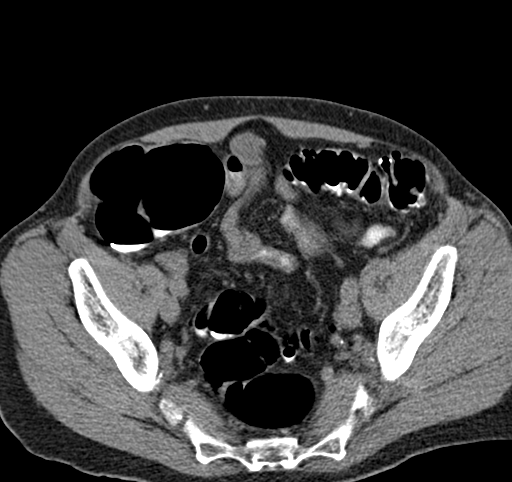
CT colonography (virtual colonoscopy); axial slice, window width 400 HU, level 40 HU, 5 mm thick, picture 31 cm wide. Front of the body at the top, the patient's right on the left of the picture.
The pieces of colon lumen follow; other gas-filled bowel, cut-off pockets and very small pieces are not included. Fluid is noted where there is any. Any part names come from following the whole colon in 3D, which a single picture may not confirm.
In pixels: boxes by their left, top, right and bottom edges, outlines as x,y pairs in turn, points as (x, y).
Position: supine, as the fluid layers on the back side.
Level: about 10 cm below the iliac crests. Colon lumen: 7 pieces.
Cecum, on the patient's right, at (l=93, t=145, r=223, b=250): 4.5 cm wide, 5% of it is fluid, contrast-tagged, about 520 HU, up to 6 mm deep, fluid at (l=154, t=227, r=171, b=235) and (l=110, t=241, r=146, b=250). Sigmoid colon, near the midline, at outline (253,330,266,334,273,346,271,360,262,351,257,353,256,359,263,366,261,370,249,376,223,379,215,378,207,372,202,359,211,347,240,339,245,344,252,345,254,341,248,333): 2.2 cm wide. Sigmoid colon, near the midline, at (l=212, t=293, r=254, b=331): 1.4 cm wide. Rectosigmoid region, near the midline, at (l=228, t=376, r=310, b=425): 2.9 cm wide. Sigmoid colon, on the patient's left, at outline (304,151,307,152,315,167,320,161,321,153,330,152,337,158,343,153,347,153,355,162,364,161,366,169,351,191,348,191,350,184,346,180,345,191,338,194,327,186,328,181,325,177,322,177,316,185,311,185,306,179,301,179,296,175,291,160,298,159,304,168,308,162): 1.8 cm wide, 10% of it is fluid, tagged (280 HU), up to 10 mm deep, fluid at (l=327, t=179, r=346, b=194). Sigmoid colon, on the patient's left, at (l=362, t=173, r=379, b=201): 0.7 cm wide. Sigmoid colon, on the patient's left, at outline (397,160,400,162,408,161,416,166,420,165,423,169,422,187,415,183,409,185,405,189,405,195,409,198,412,198,413,201,404,202,402,205,393,201,389,189,390,187,393,192,396,192,400,185,400,177,397,174,396,169): 1.3 cm wide, gas-filled; some tagged residue lies along the wall.